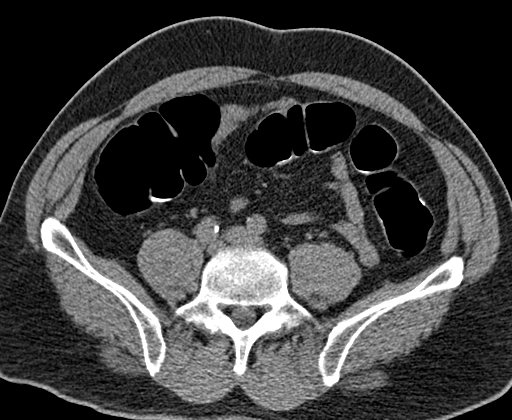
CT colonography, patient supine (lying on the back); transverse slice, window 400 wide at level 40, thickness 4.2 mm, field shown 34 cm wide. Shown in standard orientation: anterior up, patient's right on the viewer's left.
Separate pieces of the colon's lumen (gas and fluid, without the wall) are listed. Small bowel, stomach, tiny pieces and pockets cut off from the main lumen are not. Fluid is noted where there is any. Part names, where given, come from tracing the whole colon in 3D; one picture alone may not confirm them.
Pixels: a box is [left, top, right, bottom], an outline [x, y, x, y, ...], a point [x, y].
Level: about 2 cm below the top of the iliac crests. Colon lumen: 6 pieces.
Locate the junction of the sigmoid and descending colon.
On the patient's left, [368, 174, 393, 191], 0.8 cm wide; on the patient's left, [375, 184, 431, 247], 2.9 cm wide.
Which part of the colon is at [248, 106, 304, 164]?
Sigmoid colon, 2.0 cm wide.
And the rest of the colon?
Ascending colon near the cecum, on the patient's right, outline [197, 97, 206, 98, 217, 115, 207, 141, 211, 163, 199, 151, 196, 153, 204, 169, 203, 177, 197, 182, 190, 181, 180, 165, 177, 173, 182, 184, 169, 200, 153, 200, 154, 186, 149, 184, 144, 206, 130, 211, 115, 207, 96, 179, 108, 145, 122, 131, 141, 128, 139, 121, 148, 114, 156, 114, 169, 135, 180, 142, 182, 135, 161, 108, 176, 99], 3.9 cm wide, a little fluid, tagged bright, near 580 HU, up to 5 mm deep, fluid at [152, 195, 167, 201].
Sigmoid colon, on the patient's left, [307, 104, 353, 149], 2.5 cm wide.
Sigmoid colon, on the patient's left, [351, 127, 395, 169], 2.3 cm wide.